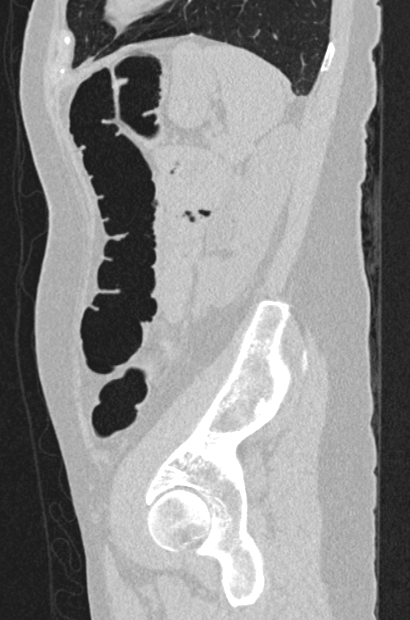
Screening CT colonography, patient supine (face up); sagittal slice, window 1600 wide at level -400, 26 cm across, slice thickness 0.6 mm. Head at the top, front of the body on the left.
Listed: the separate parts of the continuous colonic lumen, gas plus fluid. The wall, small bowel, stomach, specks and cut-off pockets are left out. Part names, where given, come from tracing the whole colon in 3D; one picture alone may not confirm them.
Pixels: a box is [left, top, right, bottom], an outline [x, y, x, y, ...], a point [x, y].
The plane lies 7 cm left of the midline. The open lumen of the colon shows in 3 places.
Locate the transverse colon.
Outline [104, 68, 114, 116, 100, 122, 114, 124, 114, 135, 136, 147, 154, 187, 149, 296, 156, 308, 150, 321, 139, 322, 139, 346, 101, 373, 87, 363, 82, 320, 88, 307, 100, 309, 93, 304, 99, 293, 121, 291, 101, 289, 98, 272, 104, 260, 113, 260, 105, 255, 107, 242, 129, 232, 106, 231, 110, 218, 102, 217, 98, 203, 105, 196, 97, 194, 94, 175, 85, 167, 87, 147, 78, 146, 70, 131, 70, 110, 81, 83], 3.5 cm wide, gas-filled, no fluid.
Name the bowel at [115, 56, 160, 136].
Descending colon running into the left colic (splenic) flexure, 2.1 cm wide, no fluid.
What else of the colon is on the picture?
Sigmoid colon near the descending colon, outline [129, 369, 141, 371, 146, 388, 145, 395, 133, 406, 135, 415, 127, 426, 116, 429, 109, 435, 100, 435, 94, 427, 92, 418, 95, 407, 101, 403, 100, 392, 112, 380, 123, 378], 2.2 cm wide, filled with gas.